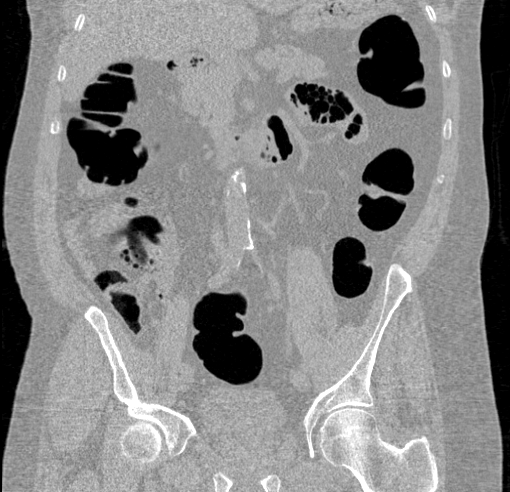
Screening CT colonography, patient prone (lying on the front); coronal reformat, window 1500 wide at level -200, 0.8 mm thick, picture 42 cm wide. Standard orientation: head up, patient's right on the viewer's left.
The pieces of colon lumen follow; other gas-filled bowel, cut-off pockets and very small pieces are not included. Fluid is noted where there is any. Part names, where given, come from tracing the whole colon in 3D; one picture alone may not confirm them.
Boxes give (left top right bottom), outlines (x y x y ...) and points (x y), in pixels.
10 separate pieces of colon lumen.
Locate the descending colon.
Descending colon near the sigmoid colon, on the patient's left, (333 237 371 297), 2.8 cm wide; descending colon running into the splenic flexure, on the patient's left, (357 16 424 107), 3.9 cm wide; on the patient's left, (359 194 404 229), 2.5 cm wide; on the patient's left, (363 148 413 193), 3.3 cm wide.
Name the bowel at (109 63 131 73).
Hepatic flexure, 0.8 cm wide.
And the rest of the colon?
Transverse colon, on the patient's right, outline (72 119 83 121 83 130 104 134 109 132 107 135 110 138 118 130 137 132 139 139 132 151 138 158 144 151 146 159 137 169 135 178 127 183 121 179 118 184 106 183 109 179 106 175 101 182 91 180 88 177 90 166 85 164 83 167 79 163 77 152 69 142 67 130), 3.2 cm wide.
Hepatic flexure, on the patient's right, (81 74 134 110), 2.3 cm wide.
Transverse colon near the hepatic flexure, on the patient's right, outline (83 113 93 113 102 115 107 114 118 116 120 117 120 121 118 124 110 126 99 120 86 117), 0.9 cm wide.
Cecum, on the patient's right, outline (142 217 153 218 160 228 153 234 154 237 152 238 152 240 143 230 137 229 130 231 132 229 130 227 133 225 131 224 132 221 134 219), 1.4 cm wide.
Sigmoid colon near the rectum, near the midline, (193 293 261 384), 3.8 cm wide.